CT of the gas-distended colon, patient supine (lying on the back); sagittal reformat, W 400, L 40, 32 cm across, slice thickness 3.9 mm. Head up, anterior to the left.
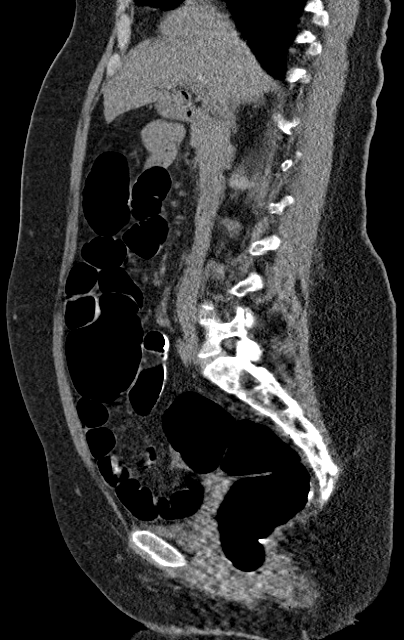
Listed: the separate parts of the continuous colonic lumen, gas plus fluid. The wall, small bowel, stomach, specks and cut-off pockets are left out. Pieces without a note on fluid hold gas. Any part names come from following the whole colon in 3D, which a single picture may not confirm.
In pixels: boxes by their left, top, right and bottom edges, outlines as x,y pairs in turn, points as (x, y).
The plane lies 2 cm right of the midline. Colon lumen: 4 pieces.
1. Cecum: (l=66, t=315, r=141, b=400); 5.4 cm wide.
2. Transverse colon: (l=84, t=153, r=127, b=233); 3.3 cm wide.
3. Sigmoid colon near the rectum: (l=164, t=393, r=232, b=471); 4.5 cm wide.
4. Rectum near the sigmoid colon: outline (242,421,267,429,296,456,307,475,304,502,284,521,255,539,261,560,250,569,238,566,228,557,219,516,238,482,267,477,277,471,235,474,222,467); 4.2 cm wide; gas-filled; some tagged residue lies along the wall.